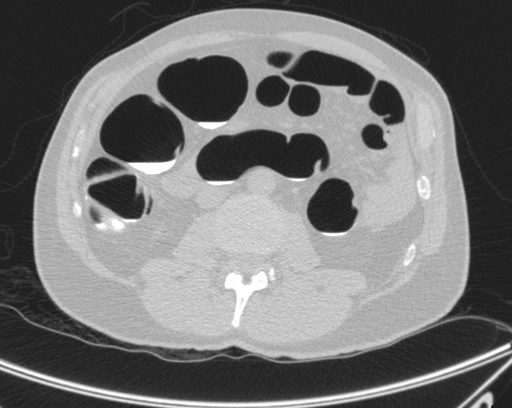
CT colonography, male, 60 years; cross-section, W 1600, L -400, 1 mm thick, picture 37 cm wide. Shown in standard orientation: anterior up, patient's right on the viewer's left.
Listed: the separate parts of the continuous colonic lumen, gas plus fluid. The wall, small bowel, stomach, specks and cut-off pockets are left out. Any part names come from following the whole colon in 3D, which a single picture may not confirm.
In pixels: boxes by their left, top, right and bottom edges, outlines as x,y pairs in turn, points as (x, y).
The fluid lies against the posterior wall of the bowel, so the patient is supine (lying on the back).
Height: about 6 cm above the top of the iliac crests. 6 separate pieces of colon lumen.
1. Colon, on the patient's right: outline (100,158,104,158,111,162,114,162,120,167,112,168,108,171,100,171,99,173,97,172,95,174,88,176,87,171,91,164); 1.0 cm wide; filled with gas.
2. Colon, on the patient's right: outline (126,175,134,176,135,197,142,196,143,207,140,215,136,221,126,222,120,228,99,227,98,224,109,223,111,219,120,218,121,215,92,196,89,193,89,188); 2.3 cm wide; 15% of it is fluid, tagged (450 HU), up to 9 mm deep, fluid at (l=97, t=216, r=137, b=228).
3. Colon, on the patient's right: (l=101, t=95, r=183, b=173); 4.6 cm wide; fluid fills about 10%, tagged bright, near 1170 HU, up to 11 mm deep, fluid at (l=129, t=158, r=174, b=173).
4. Colon, on the patient's right: (l=158, t=56, r=246, b=128); 4.6 cm wide; 5% of it is fluid, tagged (980 HU), up to 6 mm deep, fluid at (l=196, t=121, r=225, b=128).
5. Colon, across the midline: (l=197, t=130, r=327, b=184); 3.2 cm wide; a little fluid, contrast-tagged, about 550 HU, up to 4 mm deep, fluid at (l=208, t=180, r=232, b=184).
6. Colon, on the patient's left: (l=308, t=179, r=356, b=236); 3.1 cm wide; fluid fills about 5%, contrast-tagged, about 330 HU, up to 5 mm deep, fluid at (l=321, t=230, r=345, b=236).